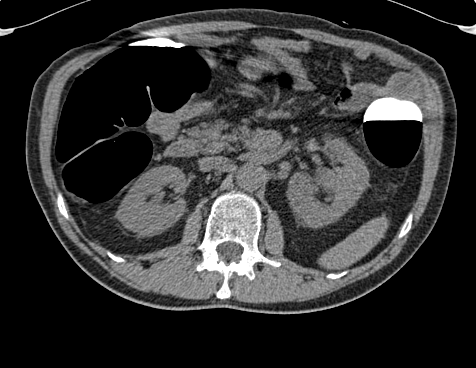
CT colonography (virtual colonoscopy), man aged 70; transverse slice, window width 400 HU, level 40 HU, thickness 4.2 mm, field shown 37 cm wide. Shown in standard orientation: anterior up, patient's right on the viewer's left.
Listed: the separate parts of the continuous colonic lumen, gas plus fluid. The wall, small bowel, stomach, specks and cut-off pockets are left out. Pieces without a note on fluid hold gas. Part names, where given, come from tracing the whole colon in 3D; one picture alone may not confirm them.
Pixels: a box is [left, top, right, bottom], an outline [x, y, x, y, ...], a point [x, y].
Patient prone: fluid settles along the front wall.
Height: about 9 cm above the iliac crests. Colon lumen: 3 pieces.
| Part | Side | Place | Width | Content |
| --- | --- | --- | --- | --- |
| colon | on the patient's right | outline [154, 38, 167, 39, 193, 51, 206, 68, 205, 83, 171, 110, 162, 110, 155, 104, 151, 87, 146, 83, 149, 112, 142, 122, 130, 125, 120, 115, 121, 124, 111, 123, 115, 130, 61, 160, 57, 154, 59, 127, 77, 79, 131, 43] | 4.6 cm | 5% of it is fluid, tagged (1480 HU), up to 9 mm deep, fluid at [130, 38, 183, 48] |
| colon | on the patient's right | outline [127, 133, 143, 135, 151, 147, 146, 164, 136, 174, 111, 196, 99, 201, 79, 195, 67, 186, 64, 173, 68, 165, 100, 144, 115, 142] | 3.9 cm | gas |
| colon | on the patient's left | [364, 98, 421, 164] | 4.3 cm | about 35% fluid, contrast-tagged, about 970 HU, up to 20 mm deep, fluid at [364, 98, 421, 122] |